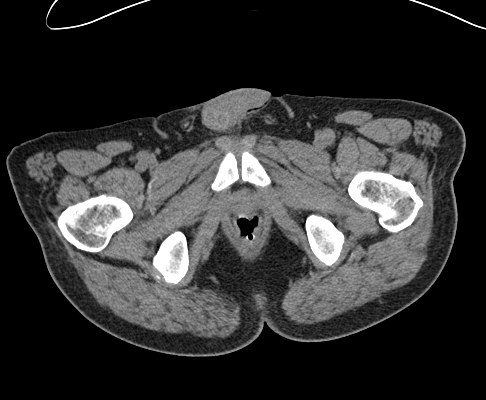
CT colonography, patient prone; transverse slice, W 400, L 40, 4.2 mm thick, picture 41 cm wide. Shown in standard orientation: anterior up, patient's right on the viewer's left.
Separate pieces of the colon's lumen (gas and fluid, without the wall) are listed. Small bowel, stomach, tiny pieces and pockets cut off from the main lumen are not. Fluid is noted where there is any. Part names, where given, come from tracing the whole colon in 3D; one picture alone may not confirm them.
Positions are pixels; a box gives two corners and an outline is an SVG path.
The slice lies about 18 cm below the iliac crests. Colon lumen: one piece.
Rectum, near the midline, at x1=238 y1=218 x2=256 y2=233: 0.8 cm wide.